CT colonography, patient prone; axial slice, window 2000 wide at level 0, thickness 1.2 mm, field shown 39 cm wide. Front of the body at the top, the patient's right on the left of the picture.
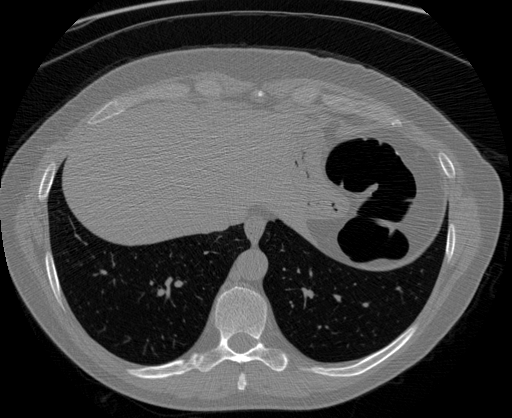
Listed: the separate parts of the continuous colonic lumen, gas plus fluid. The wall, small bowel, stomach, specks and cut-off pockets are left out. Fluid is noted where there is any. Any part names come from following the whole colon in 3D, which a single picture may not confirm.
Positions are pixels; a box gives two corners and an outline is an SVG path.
Height: about 23 cm above the top of the iliac crests. One piece of colon lumen.
1. Loop of colon, on the patient's left: outline M356 139L389 145L413 178L415 193L402 200L410 202L400 220L368 218L387 228L389 237L396 230L404 236L407 251L399 258L355 261L338 242L339 232L360 215L361 206L376 200L370 197L380 184L376 181L361 191H352L344 187L342 179L337 184L329 178L326 163L330 153L341 143Z; 3.5 cm wide.